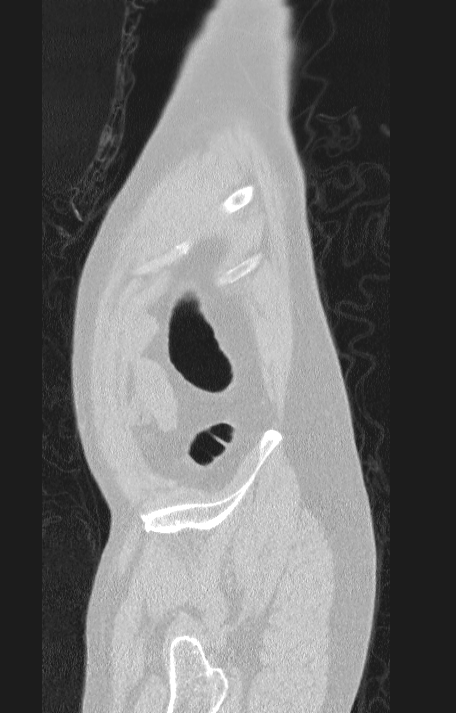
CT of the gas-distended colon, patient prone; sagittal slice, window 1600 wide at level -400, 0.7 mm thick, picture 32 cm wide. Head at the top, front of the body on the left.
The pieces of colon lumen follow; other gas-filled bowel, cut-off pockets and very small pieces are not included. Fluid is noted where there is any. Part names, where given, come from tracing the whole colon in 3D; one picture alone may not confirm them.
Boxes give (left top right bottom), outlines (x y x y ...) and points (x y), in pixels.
The plane lies 13 cm left of the midline. 3 separate pieces of colon lumen.
Descending colon near the left colic (splenic) flexure at outline (183 302 194 305 193 309 211 328 217 348 228 362 231 375 228 384 221 390 203 389 190 382 171 360 170 323 175 309): 3.3 cm wide. Junction of the sigmoid and descending colon at outline (203 432 208 433 224 448 217 455 213 455 211 457 212 459 210 461 209 460 208 463 207 460 205 463 200 464 191 456 190 452 191 446 196 440 197 435): 1.7 cm wide. Junction of the sigmoid and descending colon at (210 424 230 441): 1.0 cm wide.